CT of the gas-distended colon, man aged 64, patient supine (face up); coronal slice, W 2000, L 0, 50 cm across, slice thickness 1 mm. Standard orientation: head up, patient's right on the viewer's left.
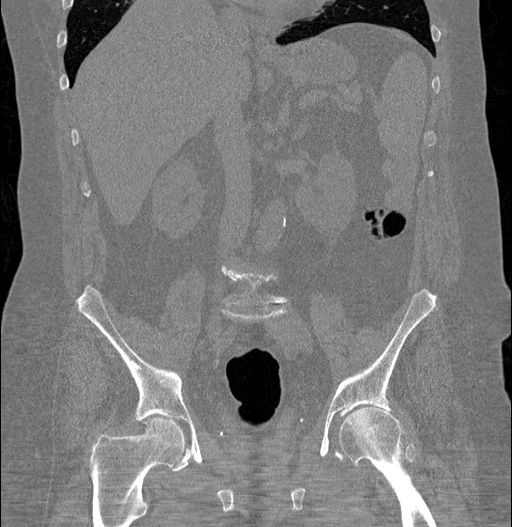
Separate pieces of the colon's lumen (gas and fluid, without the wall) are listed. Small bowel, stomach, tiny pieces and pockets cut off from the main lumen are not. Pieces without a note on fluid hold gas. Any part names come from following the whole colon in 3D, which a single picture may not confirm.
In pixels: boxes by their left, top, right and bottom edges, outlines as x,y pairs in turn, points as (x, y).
Colon lumen: one piece.
1. Colon, near the midline: (l=226, t=349, r=280, b=424); 4.8 cm wide.